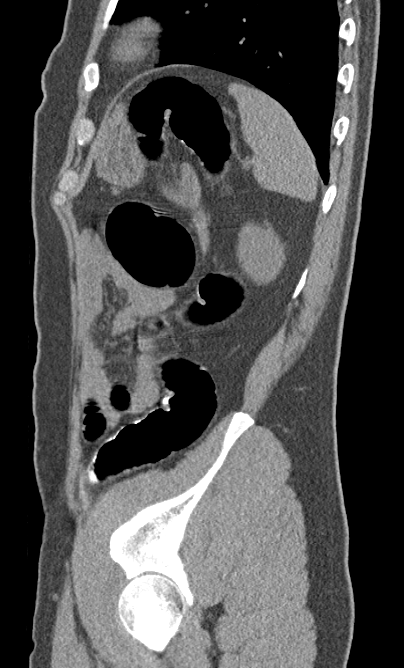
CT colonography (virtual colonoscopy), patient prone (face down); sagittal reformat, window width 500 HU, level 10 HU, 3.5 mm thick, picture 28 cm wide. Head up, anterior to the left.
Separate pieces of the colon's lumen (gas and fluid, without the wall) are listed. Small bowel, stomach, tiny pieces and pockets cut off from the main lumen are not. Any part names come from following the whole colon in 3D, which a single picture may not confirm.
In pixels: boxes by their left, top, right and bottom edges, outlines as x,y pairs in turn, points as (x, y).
The plane lies 9 cm left of the midline. Colon lumen: 5 pieces.
Descending colon near the sigmoid colon at outline (177,361,204,372,212,383,214,407,206,424,187,444,170,449,158,459,98,471,94,457,124,428,141,423,158,410,174,409,171,403,163,401,166,396,177,394,165,378,166,367): 2.8 cm wide, a little fluid, tagged (460 HU), up to 8 mm deep, fluid at (l=163, t=396, r=173, b=403). Transverse colon at (l=107, t=204, r=193, b=285): 4.5 cm wide, gas-filled, no fluid. Descending colon running into the left colic (splenic) flexure at outline (167,79,180,79,198,87,216,103,227,134,228,149,218,165,208,165,195,148,178,136,170,122,172,108,163,108,162,121,154,136,141,131,133,122,134,98,152,83): 3.3 cm wide, gas only. Transverse colon near the left colic (splenic) flexure at (l=143, t=139, r=157, b=152): 0.7 cm wide, no fluid. Descending colon at (l=197, t=276, r=239, b=319): 2.2 cm wide, gas only.